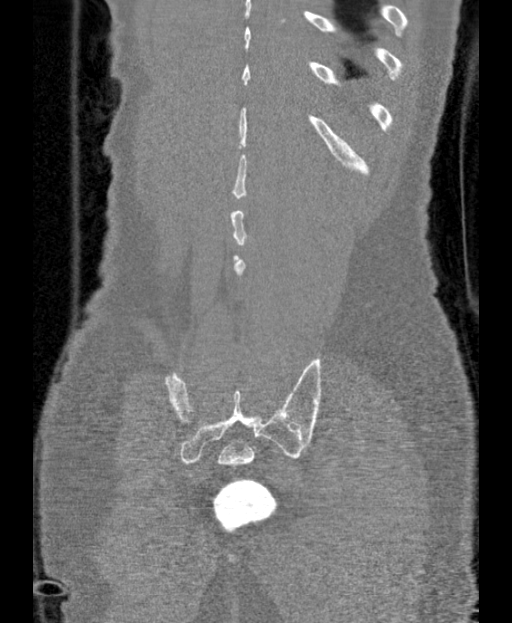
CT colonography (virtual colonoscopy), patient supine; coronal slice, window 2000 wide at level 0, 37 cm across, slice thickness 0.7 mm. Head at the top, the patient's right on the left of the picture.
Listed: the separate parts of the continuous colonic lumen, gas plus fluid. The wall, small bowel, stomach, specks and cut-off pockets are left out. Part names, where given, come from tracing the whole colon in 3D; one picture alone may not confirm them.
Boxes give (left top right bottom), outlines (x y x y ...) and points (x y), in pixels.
One piece of colon lumen.
1. Rectum, near the midline: (213 480 276 532); 3.1 cm wide; fluid-filled, almost no gas, tagged bright, near 1170 HU.